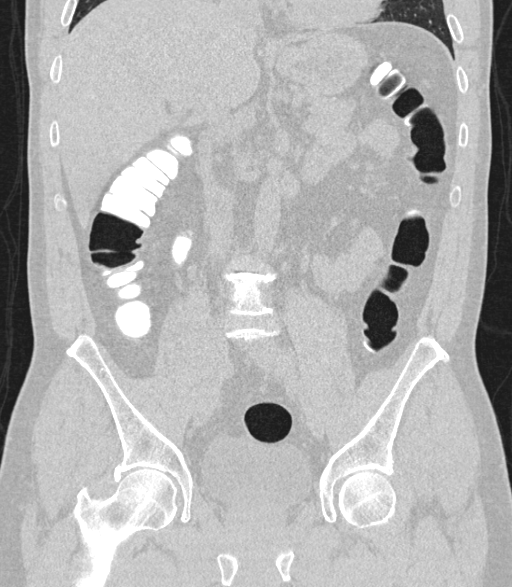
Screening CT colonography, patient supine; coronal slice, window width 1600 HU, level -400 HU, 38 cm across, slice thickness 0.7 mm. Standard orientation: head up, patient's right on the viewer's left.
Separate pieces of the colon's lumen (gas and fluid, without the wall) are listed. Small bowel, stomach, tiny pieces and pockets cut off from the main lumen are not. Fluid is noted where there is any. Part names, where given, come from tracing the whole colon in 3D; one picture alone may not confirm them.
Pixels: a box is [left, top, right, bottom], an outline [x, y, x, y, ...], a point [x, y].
9 separate pieces of colon lumen.
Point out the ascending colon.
On the patient's right, outline [155, 150, 175, 158, 176, 172, 156, 198, 154, 211, 147, 216, 148, 224, 130, 223, 142, 232, 134, 240, 139, 246, 130, 250, 134, 256, 114, 266, 93, 261, 94, 253, 117, 251, 91, 250, 89, 246, 99, 213, 120, 218, 102, 209, 104, 197, 126, 168], 3.4 cm wide, 65% of it is fluid, tagged (920 HU), fluid at [102, 150, 177, 225]; ascending colon near the cecum, on the patient's right, [115, 302, 150, 337], 2.4 cm wide, fluid-filled, almost no gas, tagged bright, near 970 HU; on the patient's right, outline [138, 262, 141, 262, 142, 266, 134, 272, 134, 277, 130, 281, 131, 283, 135, 283, 138, 286, 138, 293, 131, 297, 121, 297, 119, 295, 119, 291, 125, 287, 127, 282, 127, 272, 123, 267, 133, 265], 1.0 cm wide, fluid-filled, almost no gas, tagged bright, near 880 HU; on the patient's right, [171, 137, 190, 154], 1.1 cm wide, fluid-filled, almost no gas, contrast-tagged, about 1170 HU.
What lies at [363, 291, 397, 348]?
Descending colon near the sigmoid colon, 2.4 cm wide.
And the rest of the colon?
Upper rectum or lowest sigmoid colon, near the midline, [245, 404, 291, 442], 2.8 cm wide.
Descending colon running into the left colic (splenic) flexure, on the patient's left, outline [384, 62, 388, 62, 402, 76, 404, 91, 415, 89, 422, 98, 420, 103, 427, 104, 435, 116, 442, 131, 443, 169, 421, 171, 416, 167, 414, 157, 419, 148, 411, 137, 414, 127, 405, 123, 411, 112, 399, 115, 393, 108, 397, 98, 383, 97, 370, 81, 375, 68], 2.3 cm wide, 25% of it is fluid, tagged (490 HU), fluid at [370, 64, 405, 98].
Descending colon, on the patient's left, outline [391, 266, 400, 267, 406, 271, 406, 275, 399, 283, 398, 287, 392, 290, 387, 289, 385, 287, 385, 282, 391, 277], 1.1 cm wide.
Descending colon, on the patient's left, [392, 219, 427, 265], 2.4 cm wide.